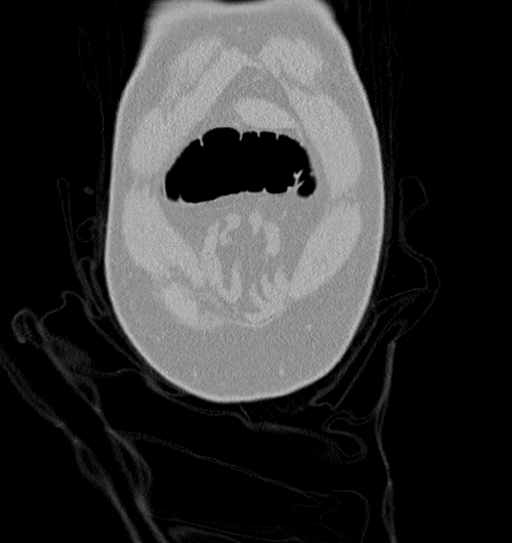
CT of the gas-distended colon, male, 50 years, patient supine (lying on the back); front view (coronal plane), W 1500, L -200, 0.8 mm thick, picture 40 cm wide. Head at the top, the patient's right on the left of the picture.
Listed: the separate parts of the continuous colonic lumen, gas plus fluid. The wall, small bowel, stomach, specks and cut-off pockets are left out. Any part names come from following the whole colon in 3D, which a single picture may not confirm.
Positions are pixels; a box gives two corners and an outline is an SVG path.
One piece of colon lumen.
Transverse colon, across the midline, at x1=166 y1=128 x2=314 y2=202: 4.5 cm wide, no fluid.